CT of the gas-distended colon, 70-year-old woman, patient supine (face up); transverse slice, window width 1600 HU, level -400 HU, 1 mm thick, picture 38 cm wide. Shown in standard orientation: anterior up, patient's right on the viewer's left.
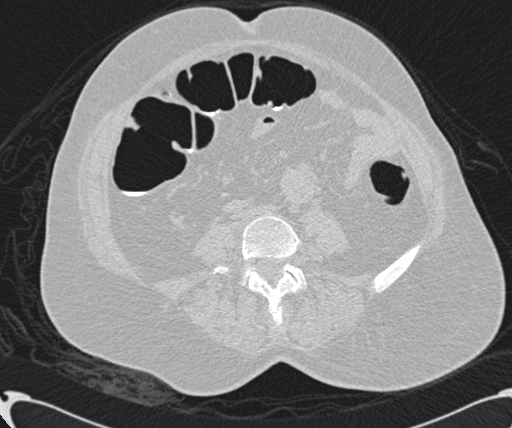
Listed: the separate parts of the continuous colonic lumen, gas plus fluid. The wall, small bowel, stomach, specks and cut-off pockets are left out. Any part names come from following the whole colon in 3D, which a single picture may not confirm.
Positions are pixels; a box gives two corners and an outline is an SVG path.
Level: at the top of the iliac crests. Colon lumen: 6 pieces.
| Part | Side | Place | Width | Content |
| --- | --- | --- | --- | --- |
| stretch from the ascending colon to the cecum | on the patient's right | x1=113 y1=97 x2=191 y2=195 | 4.2 cm | a little fluid, contrast-tagged, about 660 HU, up to 4 mm deep, fluid at x1=122 y1=190 x2=145 y2=195 |
| transverse colon | on the patient's right | x1=176 y1=61 x2=233 y2=111 | 3.0 cm | gas-filled, no fluid |
| cecum near the ascending colon | on the patient's right | x1=195 y1=113 x2=213 y2=147 | 1.2 cm | gas-filled; some tagged residue lies along the wall |
| transverse colon | near the midline | x1=228 y1=53 x2=252 y2=99 | 1.6 cm | gas-filled, no fluid |
| transverse colon | near the midline | x1=252 y1=57 x2=315 y2=105 | 3.0 cm | gas, with bright residue at its wall |
| descending colon near the sigmoid colon | on the patient's left | x1=370 y1=162 x2=408 y2=203 | 2.1 cm | filled with gas |
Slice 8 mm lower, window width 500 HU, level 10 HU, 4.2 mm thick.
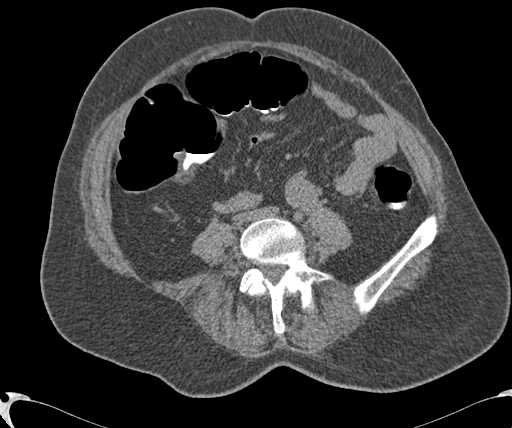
Colon lumen: 3 pieces.
| Part | Side | Place | Width | Content |
| --- | --- | --- | --- | --- |
| cecum near the ascending colon | on the patient's right | outline M162 85L175 89L185 103L209 111L214 120L211 155L187 164V148L181 146L171 154V174L144 188H127L119 180L117 170L125 161L121 143L128 137V119L140 99L155 105L157 101L147 93Z | 4.0 cm | under 5% fluid, contrast-tagged, about 920 HU, up to 10 mm deep, fluid at x1=187 y1=151 x2=211 y2=164 |
| transverse colon | near the midline | x1=187 y1=52 x2=298 y2=113 | 3.6 cm | gas-filled; some tagged residue lies along the wall |
| junction of the sigmoid and descending colon | on the patient's left | x1=376 y1=168 x2=409 y2=200 | 2.1 cm | gas-filled, no fluid |
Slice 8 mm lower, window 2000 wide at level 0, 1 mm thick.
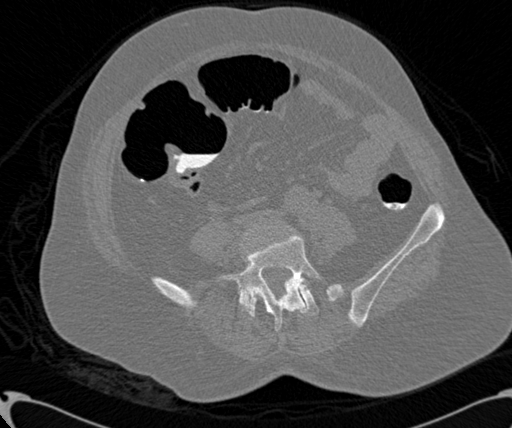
3 separate pieces of colon lumen.
| Part | Side | Place | Width | Content |
| --- | --- | --- | --- | --- |
| cecum near the ascending colon | on the patient's right | outline M168 81L182 84L188 96L204 107L207 117L212 114L223 122L225 140L209 162L181 173L182 150L165 142L166 169L147 180L135 175L123 161L125 132L133 113L146 107L144 97Z | 4.0 cm | 10% of it is fluid, contrast-tagged, about 890 HU, up to 17 mm deep, fluid at x1=180 y1=151 x2=217 y2=173 |
| transverse colon | near the midline | x1=198 y1=55 x2=289 y2=111 | 3.5 cm | gas-filled; some tagged residue lies along the wall |
| junction of the sigmoid and descending colon | on the patient's left | x1=379 y1=174 x2=410 y2=202 | 1.9 cm | gas, with bright residue at its wall |